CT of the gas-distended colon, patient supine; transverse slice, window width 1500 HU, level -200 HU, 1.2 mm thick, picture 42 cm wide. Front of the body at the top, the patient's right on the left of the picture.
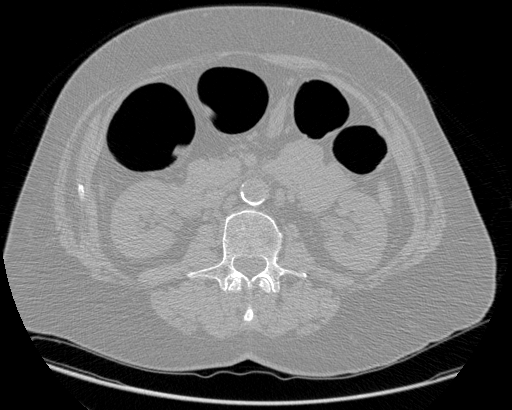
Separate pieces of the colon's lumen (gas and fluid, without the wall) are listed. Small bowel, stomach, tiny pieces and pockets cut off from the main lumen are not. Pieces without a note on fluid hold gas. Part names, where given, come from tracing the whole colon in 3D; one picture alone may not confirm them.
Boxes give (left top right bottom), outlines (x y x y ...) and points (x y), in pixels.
Height: about 4 cm above the iliac crests. 4 separate pieces of colon lumen.
1. Ascending colon, on the patient's right: (107 83 194 170); 5.6 cm wide.
2. Transverse colon, near the midline: (198 67 267 133); 4.6 cm wide.
3. Transverse colon, on the patient's left: (294 80 348 138); 4.1 cm wide.
4. Descending colon, on the patient's left: (333 126 386 173); 3.7 cm wide.